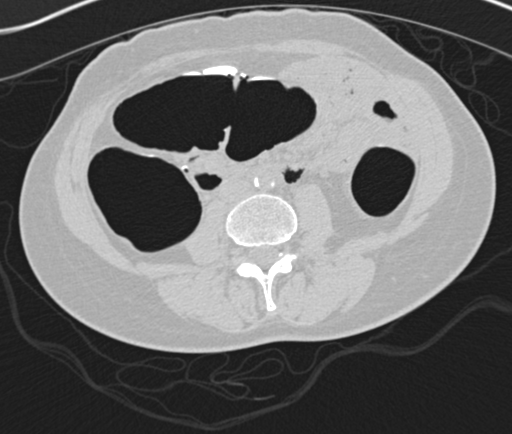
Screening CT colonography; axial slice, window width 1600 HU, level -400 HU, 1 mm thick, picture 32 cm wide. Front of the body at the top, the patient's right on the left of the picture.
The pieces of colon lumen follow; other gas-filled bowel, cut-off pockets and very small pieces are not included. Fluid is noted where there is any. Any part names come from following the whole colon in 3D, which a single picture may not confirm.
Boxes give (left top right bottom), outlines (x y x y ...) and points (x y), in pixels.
The fluid lies against the front wall of the bowel, so the patient is prone (lying on the front).
Height: about 4 cm above the top of the iliac crests. 3 separate pieces of colon lumen.
1. Ascending colon, on the patient's right: (88 148 200 251); 5.3 cm wide.
2. Transverse colon near the hepatic flexure, on the patient's right: (114 66 315 160); 4.4 cm wide; a little fluid, tagged bright, near 1090 HU, up to 8 mm deep, fluid at (196 66 235 77) and (251 76 272 80).
3. Descending colon, on the patient's left: (352 148 413 215); 3.5 cm wide.
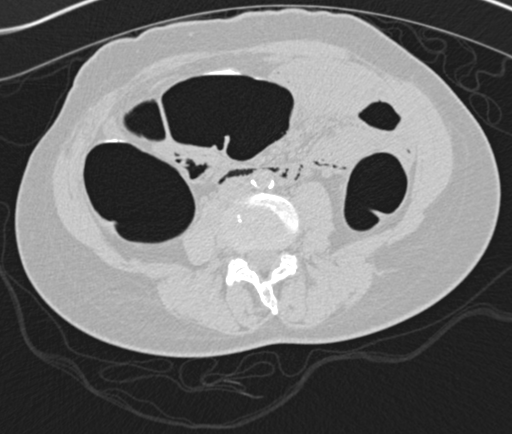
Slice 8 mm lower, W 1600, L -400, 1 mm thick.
4 separate pieces of colon lumen.
1. Ascending colon, on the patient's right: (84 139 194 241); 4.9 cm wide; a little fluid, tagged bright, near 310 HU, up to 3 mm deep, fluid at (100 139 114 143).
2. Transverse colon near the hepatic flexure, on the patient's right: (125 102 164 139); 1.9 cm wide.
3. Transverse colon, near the midline: (162 70 292 159); 4.2 cm wide; a little fluid, tagged (620 HU), up to 4 mm deep, fluid at (207 70 240 75).
4. Descending colon, on the patient's left: (345 153 406 229); 3.4 cm wide.
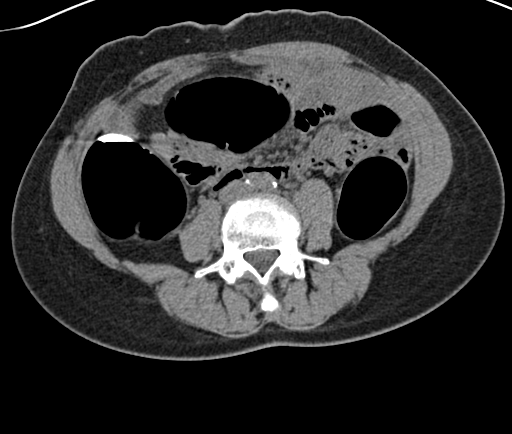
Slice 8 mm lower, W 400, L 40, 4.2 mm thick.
Colon lumen: 3 pieces.
1. Ascending colon, on the patient's right: (83 134 183 238); 4.7 cm wide; under 5% fluid, tagged (1010 HU), up to 6 mm deep, fluid at (98 134 132 143).
2. Transverse colon, near the midline: (178 80 285 149); 3.9 cm wide.
3. Descending colon, on the patient's left: (338 159 405 237); 3.5 cm wide.